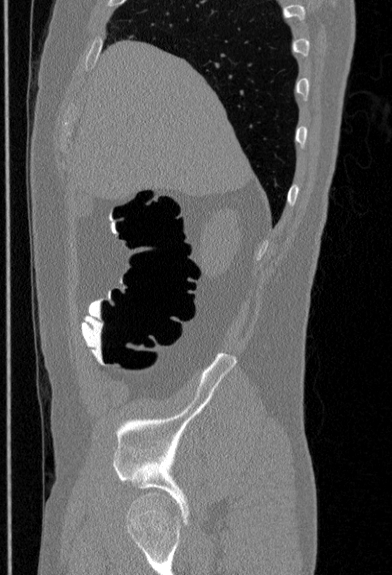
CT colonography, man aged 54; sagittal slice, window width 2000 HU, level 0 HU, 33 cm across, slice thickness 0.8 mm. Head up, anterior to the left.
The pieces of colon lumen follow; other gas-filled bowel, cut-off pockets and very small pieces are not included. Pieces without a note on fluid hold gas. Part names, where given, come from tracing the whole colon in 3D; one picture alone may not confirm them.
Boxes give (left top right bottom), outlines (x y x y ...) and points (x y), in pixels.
Patient prone: fluid settles along the front wall.
The plane lies 10 cm right of the midline. One piece of colon lumen.
1. Hepatic flexure running into the ascending colon: outline (147 190 152 196 146 205 167 197 179 206 174 218 182 220 183 242 190 249 186 257 200 274 186 277 195 284 186 291 194 296 193 316 169 317 180 323 180 335 168 345 152 334 147 337 153 346 126 342 126 348 156 355 149 366 130 369 100 363 81 325 92 302 102 299 112 307 107 292 126 292 128 286 119 281 132 267 131 257 156 248 128 247 109 220 115 207); 5.0 cm wide; fluid fills about 10%, tagged (1010 HU), up to 21 mm deep, fluid at (109 215 119 234), (106 292 112 299) and (81 299 105 363).